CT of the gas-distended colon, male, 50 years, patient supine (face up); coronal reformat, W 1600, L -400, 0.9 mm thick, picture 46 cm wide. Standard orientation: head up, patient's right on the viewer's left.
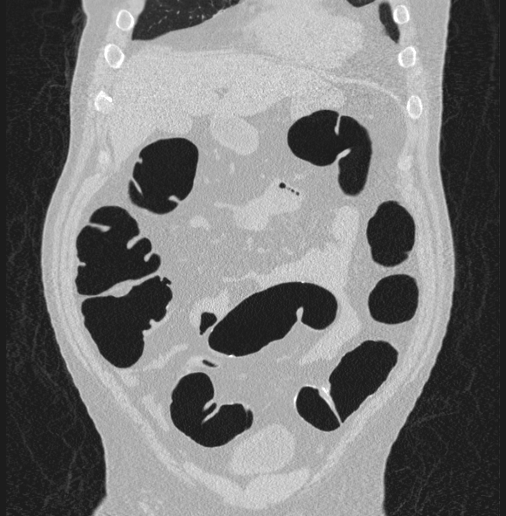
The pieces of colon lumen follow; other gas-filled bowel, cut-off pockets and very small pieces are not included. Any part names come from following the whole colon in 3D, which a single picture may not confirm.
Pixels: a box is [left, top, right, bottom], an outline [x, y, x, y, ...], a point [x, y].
Colon lumen: 10 pieces.
Ascending colon near the cecum, on the patient's right, at outline [102, 207, 125, 210, 138, 230, 127, 240, 126, 248, 129, 250, 146, 238, 150, 250, 143, 260, 147, 262, 154, 254, 159, 264, 154, 271, 139, 278, 120, 280, 95, 294, 81, 293, 76, 279, 79, 266, 86, 263, 78, 257, 77, 239, 86, 226, 102, 232, 111, 228, 108, 224, 90, 221, 94, 212]: 4.2 cm wide, filled with gas. Cecum, on the patient's right, at outline [157, 276, 161, 282, 164, 278, 170, 282, 165, 284, 171, 293, 165, 312, 158, 320, 150, 318, 150, 326, 141, 331, 143, 345, 137, 360, 129, 366, 118, 367, 100, 352, 85, 325, 83, 302, 96, 297, 126, 296, 133, 286]: 4.9 cm wide, filled with gas. Transverse colon near the hepatic flexure, on the patient's right, at [130, 138, 197, 212]: 4.9 cm wide, gas only. Sigmoid colon, on the patient's right, at outline [195, 373, 206, 375, 213, 391, 202, 410, 215, 404, 202, 423, 217, 414, 223, 405, 240, 404, 246, 414, 248, 411, 251, 413, 250, 425, 225, 443, 212, 446, 198, 443, 179, 429, 172, 419, 173, 391, 184, 376]: 3.1 cm wide, gas only. Sigmoid colon, across the midline, at outline [295, 282, 330, 292, 336, 302, 330, 323, 322, 328, 304, 323, 304, 307, 300, 305, 287, 332, 256, 351, 236, 355, 210, 346, 214, 328, 245, 299, 268, 288]: 4.6 cm wide, filled with gas. Transverse colon, on the patient's left, at outline [323, 110, 337, 114, 333, 127, 336, 135, 339, 134, 341, 117, 346, 116, 365, 130, 370, 143, 365, 179, 354, 194, 346, 192, 339, 181, 339, 162, 350, 153, 350, 147, 340, 151, 330, 163, 319, 165, 296, 155, 289, 146, 288, 133, 295, 122]: 4.1 cm wide, gas-filled, no fluid. Sigmoid colon, on the patient's left, at outline [305, 387, 317, 390, 317, 394, 327, 404, 335, 416, 339, 425, 336, 428, 329, 430, 320, 429, 300, 415, 297, 408, 297, 398, 301, 389]: 2.4 cm wide, gas, with bright residue at its wall. Sigmoid colon, on the patient's left, at outline [365, 341, 386, 342, 395, 350, 396, 360, 385, 379, 342, 422, 330, 393, 329, 379, 345, 354]: 4.1 cm wide, gas-filled, no fluid. Descending colon, on the patient's left, at [367, 201, 414, 265]: 4.2 cm wide, gas only. Junction of the sigmoid and descending colon, on the patient's left, at [369, 275, 417, 323]: 4.1 cm wide, gas-filled, no fluid.